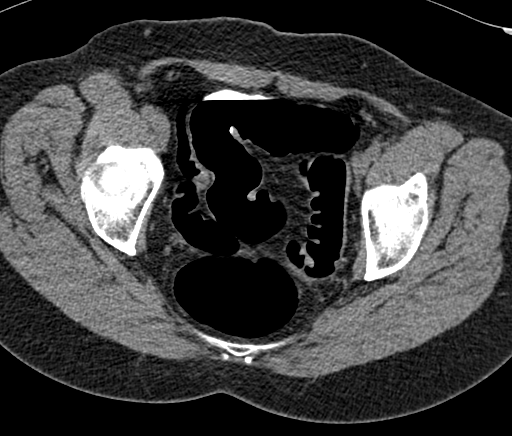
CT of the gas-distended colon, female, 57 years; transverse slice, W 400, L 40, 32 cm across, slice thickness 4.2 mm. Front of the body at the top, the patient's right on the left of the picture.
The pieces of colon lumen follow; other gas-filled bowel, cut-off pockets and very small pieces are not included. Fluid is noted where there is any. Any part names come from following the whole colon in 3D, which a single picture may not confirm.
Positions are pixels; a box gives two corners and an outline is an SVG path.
The fluid lies against the front wall of the bowel, so the patient is prone (face down).
Level: about 11 cm below the top of the iliac crests. 3 separate pieces of colon lumen.
1. Rectum near the sigmoid colon, across the midline: x1=175 y1=260 x2=294 y2=335; 4.5 cm wide.
2. Sigmoid colon, near the midline: outline M222 91L262 95L272 101L332 112L351 124L352 140L341 149L308 148L284 153H272L249 136L244 137L234 123L228 126L230 138L256 162L260 171L258 183L246 192L245 200L253 203L263 192L281 216L278 226L259 239L240 236L219 221L208 201L217 174L198 156L191 120L205 97Z; 3.1 cm wide; fluid fills about 5%, tagged bright, near 640 HU, up to 8 mm deep, fluid at x1=204 y1=91 x2=271 y2=102.
3. Sigmoid colon, on the patient's left: x1=308 y1=160 x2=343 y2=274; 1.9 cm wide.